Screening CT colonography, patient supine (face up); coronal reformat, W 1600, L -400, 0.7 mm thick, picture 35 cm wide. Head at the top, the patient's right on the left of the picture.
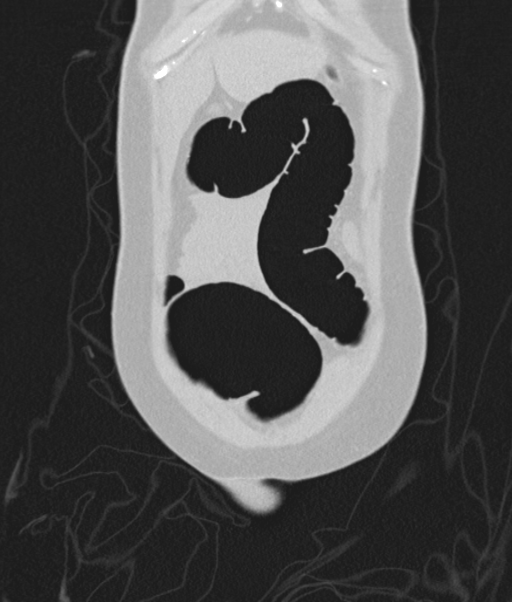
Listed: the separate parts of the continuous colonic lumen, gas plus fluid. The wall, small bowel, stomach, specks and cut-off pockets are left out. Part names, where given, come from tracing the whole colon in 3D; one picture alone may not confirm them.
Pixels: a box is [left, top, right, bottom], an outline [x, y, x, y, ...], a point [x, y].
The open lumen of the colon shows in 2 places.
| Part | Side | Place | Width | Content |
| --- | --- | --- | --- | --- |
| ascending colon near the cecum | across the midline | [168, 282, 321, 418] | 7.2 cm | gas-filled, no fluid |
| transverse colon near the right colic (hepatic) flexure | across the midline | outline [301, 80, 324, 87, 353, 138, 349, 181, 327, 216, 326, 239, 301, 251, 327, 248, 342, 266, 335, 279, 348, 273, 361, 290, 367, 312, 355, 342, 329, 336, 279, 299, 259, 261, 262, 218, 272, 190, 307, 142, 308, 118, 301, 119, 304, 134, 290, 143, 291, 154, 278, 174, 246, 195, 221, 195, 214, 182, 212, 190, 204, 190, 188, 174, 202, 126, 226, 117, 227, 128, 235, 121, 243, 134, 242, 116, 251, 102] | 4.2 cm | filled with gas |